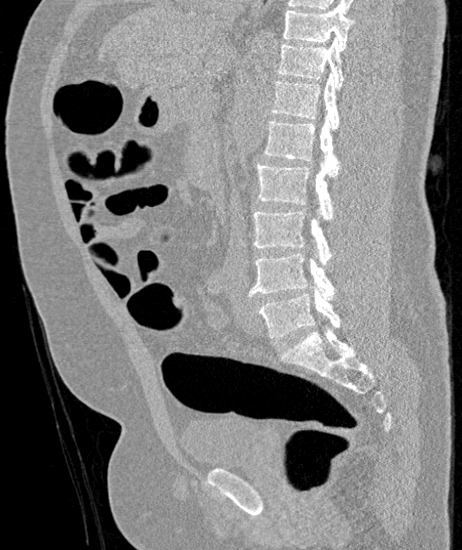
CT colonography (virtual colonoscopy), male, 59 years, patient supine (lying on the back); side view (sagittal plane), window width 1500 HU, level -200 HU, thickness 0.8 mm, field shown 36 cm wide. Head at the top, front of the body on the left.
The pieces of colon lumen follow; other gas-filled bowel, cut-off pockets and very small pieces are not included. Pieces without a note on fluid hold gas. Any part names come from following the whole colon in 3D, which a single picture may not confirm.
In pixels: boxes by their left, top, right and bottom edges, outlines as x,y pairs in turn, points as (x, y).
The plane lies in the midline. Colon lumen: 5 pieces.
1. Transverse colon: (l=54, t=81, r=122, b=133); 4.1 cm wide.
2. Transverse colon: outline (129,141,134,141,138,146,146,149,149,157,130,171,106,177,95,177,91,173,87,176,82,175,74,171,70,166,70,157,74,154,79,154,84,156,88,164,94,168,98,156,104,152,109,152,114,158,113,171,116,174,122,166,123,152); 1.6 cm wide.
3. Sigmoid colon: (l=127, t=284, r=180, b=329); 3.1 cm wide.
4. Stretch from the rectum to the sigmoid colon: outline (173,353,229,358,300,378,330,395,355,424,349,427,327,425,317,419,255,418,233,410,207,412,189,407,164,380,162,364); 4.3 cm wide.
5. Rectum: (l=286, t=430, r=347, b=490); 3.4 cm wide.